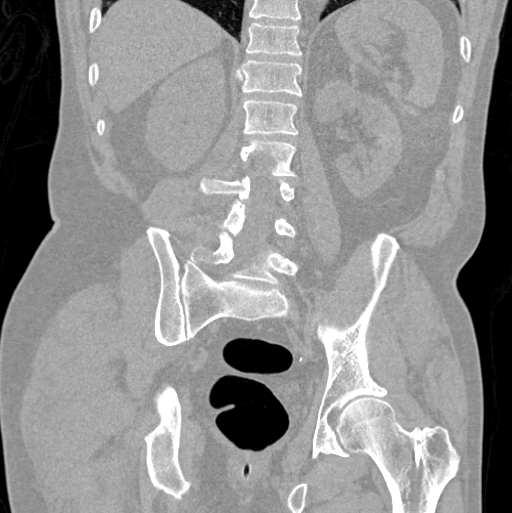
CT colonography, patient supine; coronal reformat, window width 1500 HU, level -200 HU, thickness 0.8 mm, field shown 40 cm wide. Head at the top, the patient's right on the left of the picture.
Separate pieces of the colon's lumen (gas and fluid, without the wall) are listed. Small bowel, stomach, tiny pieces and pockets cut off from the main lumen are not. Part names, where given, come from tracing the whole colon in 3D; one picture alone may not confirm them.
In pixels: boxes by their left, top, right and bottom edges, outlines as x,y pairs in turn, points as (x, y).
2 separate pieces of colon lumen.
1. Rectum, near the midline: (l=210, t=376, r=288, b=450); 4.2 cm wide; filled with gas.
2. Sigmoid colon, near the midline: (l=223, t=339, r=291, b=373); 2.6 cm wide; no fluid.